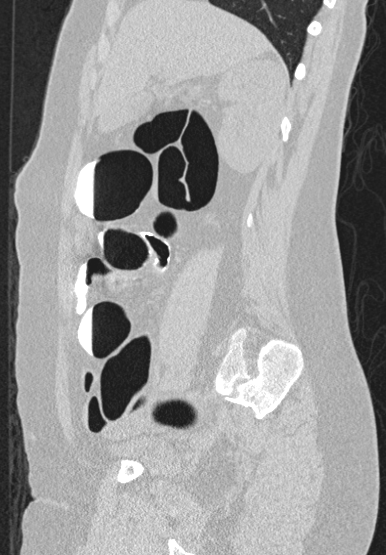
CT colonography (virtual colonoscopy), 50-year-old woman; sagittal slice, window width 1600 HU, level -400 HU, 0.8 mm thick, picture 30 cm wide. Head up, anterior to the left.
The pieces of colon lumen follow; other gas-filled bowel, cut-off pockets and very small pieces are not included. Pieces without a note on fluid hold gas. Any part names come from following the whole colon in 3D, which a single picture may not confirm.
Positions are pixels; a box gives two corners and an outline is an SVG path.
Patient prone: fluid settles along the anterior wall.
The plane lies 5 cm right of the midline. 6 separate pieces of colon lumen.
Transverse colon at x1=74 y1=151 x2=151 y2=219: 4.9 cm wide, fluid fills about 25%, tagged (740 HU), up to 20 mm deep, fluid at x1=74 y1=161 x2=99 y2=218. Sigmoid colon at x1=77 y1=302 x2=129 y2=357: 3.6 cm wide, fluid fills about 25%, contrast-tagged, about 760 HU, up to 13 mm deep, fluid at x1=77 y1=307 x2=93 y2=354. Cecum at x1=100 y1=229 x2=147 y2=268: 2.8 cm wide, a little fluid, tagged bright, near 740 HU, up to 3 mm deep, fluid at x1=100 y1=233 x2=103 y2=244. Sigmoid colon at x1=101 y1=337 x2=149 y2=419: 3.2 cm wide. Upper cecum or lowest ascending colon at x1=154 y1=213 x2=175 y2=237: 1.6 cm wide. Rectosigmoid region at x1=154 y1=400 x2=194 y2=426: 1.9 cm wide.